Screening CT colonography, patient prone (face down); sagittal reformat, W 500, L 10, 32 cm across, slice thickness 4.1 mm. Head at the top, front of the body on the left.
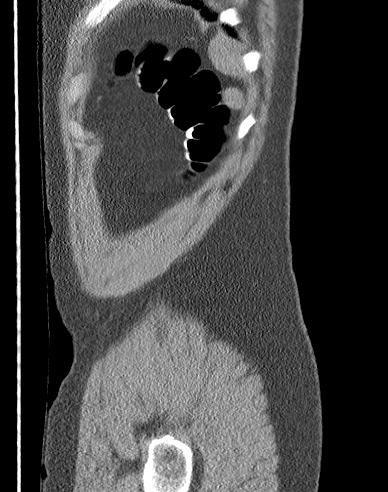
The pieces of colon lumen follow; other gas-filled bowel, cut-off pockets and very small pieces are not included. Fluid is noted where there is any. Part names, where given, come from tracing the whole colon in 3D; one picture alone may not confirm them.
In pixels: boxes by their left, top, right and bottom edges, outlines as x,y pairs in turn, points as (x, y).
The plane lies 14 cm left of the midline. 2 separate pieces of colon lumen.
Left colic (splenic) flexure at (l=122, t=54, r=130, b=66): 0.6 cm wide. Descending colon near the left colic (splenic) flexure at outline (182,53,194,56,197,61,188,79,202,71,211,73,216,79,218,89,212,94,217,95,218,100,209,108,223,106,226,110,218,126,217,148,204,160,187,158,187,153,194,153,184,143,187,140,206,142,193,133,195,128,208,123,197,121,186,128,176,124,177,117,172,109,177,103,164,106,160,102,159,92,170,79,167,76,153,90,143,87,142,69,147,62,158,59,170,63): 3.0 cm wide, gas, with bright residue at its wall.